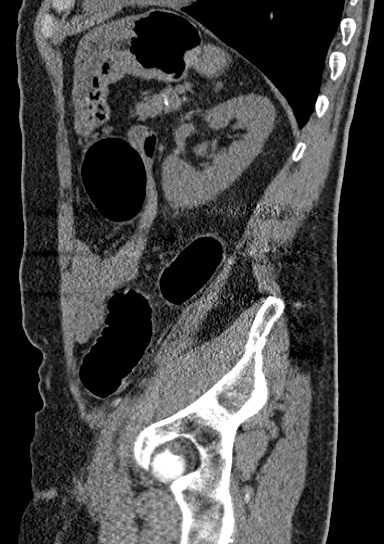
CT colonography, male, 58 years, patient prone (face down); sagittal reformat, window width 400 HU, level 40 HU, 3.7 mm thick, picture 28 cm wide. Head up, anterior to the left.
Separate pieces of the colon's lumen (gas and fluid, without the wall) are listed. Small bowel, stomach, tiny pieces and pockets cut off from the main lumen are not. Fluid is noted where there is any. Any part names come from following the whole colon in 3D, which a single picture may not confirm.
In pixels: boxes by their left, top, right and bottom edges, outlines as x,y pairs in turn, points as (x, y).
The plane lies 6 cm left of the midline. Colon lumen: 3 pieces.
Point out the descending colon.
Outline (203,239,215,241,219,249,219,256,212,272,184,300,178,302,169,300,161,286,165,271,172,267,189,246), 2.6 cm wide.
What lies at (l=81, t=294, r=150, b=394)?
Junction of the sigmoid and descending colon, 3.1 cm wide.
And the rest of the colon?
Transverse colon, (l=83, t=140, r=144, b=218), 4.4 cm wide.